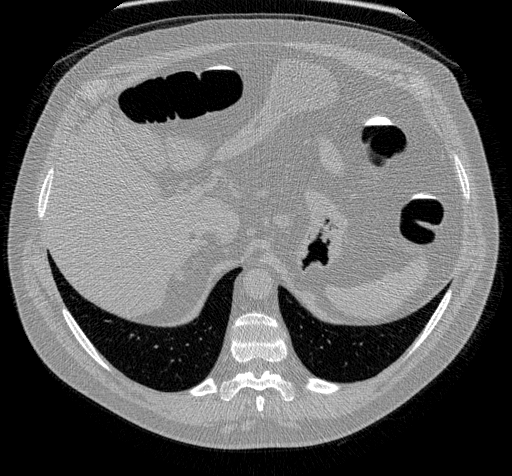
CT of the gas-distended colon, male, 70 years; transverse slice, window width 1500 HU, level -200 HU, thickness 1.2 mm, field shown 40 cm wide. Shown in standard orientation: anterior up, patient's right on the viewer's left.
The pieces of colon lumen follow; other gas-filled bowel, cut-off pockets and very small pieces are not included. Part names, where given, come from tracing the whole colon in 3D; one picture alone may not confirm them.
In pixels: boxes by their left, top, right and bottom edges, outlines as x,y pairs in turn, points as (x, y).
Position: prone, as the fluid layers on the front side.
Height: about 19 cm above the iliac crests. The open lumen of the colon shows in 3 places.
Transverse colon, on the patient's right, at (l=119, t=66, r=242, b=122): 3.2 cm wide, under 5% fluid, tagged (790 HU), up to 5 mm deep, fluid at (l=210, t=66, r=231, b=71). Transverse colon, on the patient's left, at outline (375,117,387,119,391,122,392,126,401,131,405,139,402,150,399,149,387,157,386,155,376,153,376,151,372,149,370,145,373,135,365,140,362,138,364,129,367,127,366,123): 2.2 cm wide, about 15% fluid, contrast-tagged, about 1100 HU, up to 8 mm deep, fluid at (l=366, t=117, r=391, b=126). Descending colon, on the patient's left, at (l=400, t=194, r=442, b=243): 2.0 cm wide, fluid fills about 10%, tagged (780 HU), up to 5 mm deep, fluid at (l=413, t=194, r=436, b=200).